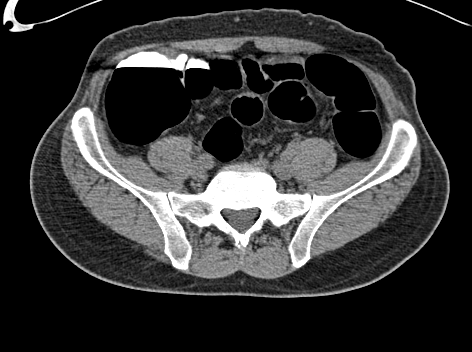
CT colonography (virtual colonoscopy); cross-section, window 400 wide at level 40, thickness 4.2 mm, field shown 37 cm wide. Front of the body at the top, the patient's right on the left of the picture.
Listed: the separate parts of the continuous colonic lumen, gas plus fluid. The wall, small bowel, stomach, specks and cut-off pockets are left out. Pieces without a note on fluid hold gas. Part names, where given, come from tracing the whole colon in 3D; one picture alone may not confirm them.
Positions are pixels; a box gives two corners and an outline is an SVG path.
Patient prone: fluid settles along the front wall.
Level: about 4 cm below the iliac crests. The open lumen of the colon shows in 5 places.
1. Loop of colon, on the patient's right: x1=106 y1=53 x2=210 y2=143; 5.1 cm wide; 15% of it is fluid, contrast-tagged, about 750 HU, up to 14 mm deep, fluid at x1=117 y1=53 x2=207 y2=70.
2. Loop of colon, near the midline: x1=204 y1=120 x2=240 y2=159; 2.2 cm wide.
3. Loop of colon, on the patient's left: x1=269 y1=83 x2=313 y2=120; 2.2 cm wide.
4. Loop of colon, on the patient's left: outline M321 55L339 58L355 67L365 79L373 98V107L340 108L335 101L338 97L336 93L328 94L312 82L307 73V62L310 58Z; 2.8 cm wide.
5. Loop of colon, on the patient's left: x1=334 y1=113 x2=379 y2=154; 3.1 cm wide.